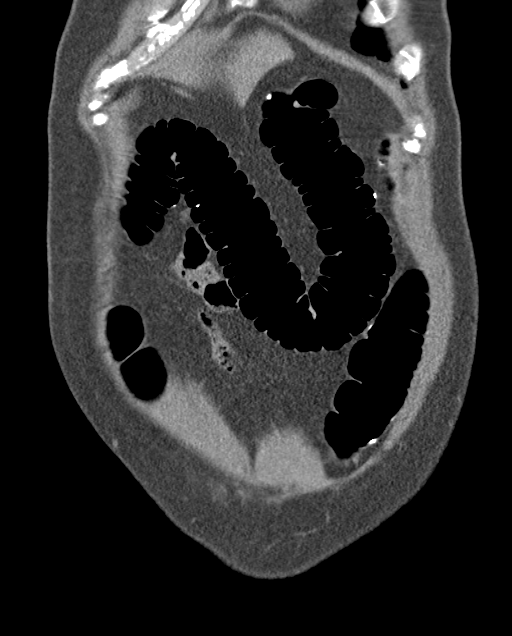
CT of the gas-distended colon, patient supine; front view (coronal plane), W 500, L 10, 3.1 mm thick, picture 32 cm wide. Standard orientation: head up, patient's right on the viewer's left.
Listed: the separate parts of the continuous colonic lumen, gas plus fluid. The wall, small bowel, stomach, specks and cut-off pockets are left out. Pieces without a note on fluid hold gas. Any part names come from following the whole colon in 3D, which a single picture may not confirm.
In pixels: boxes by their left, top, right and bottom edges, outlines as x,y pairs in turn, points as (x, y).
Colon lumen: 4 pieces.
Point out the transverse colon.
Across the midline, outline (314,81,333,88,333,103,302,104,293,98,291,106,326,111,318,123,331,119,335,125,336,135,325,139,339,143,331,153,343,146,360,161,362,172,352,178,361,182,352,188,372,192,372,204,361,209,373,210,363,219,376,214,383,220,389,241,381,246,390,247,394,265,390,274,380,273,387,278,382,295,366,294,379,304,368,319,358,316,365,324,359,332,347,330,349,337,336,347,299,348,260,329,259,315,244,313,240,302,250,292,236,295,230,280,237,275,224,272,233,262,218,259,229,244,215,249,207,240,214,230,200,228,207,219,192,217,202,203,189,205,186,196,196,189,179,187,186,175,179,176,182,161,175,149,168,155,174,177,162,174,175,182,166,186,175,189,176,200,165,205,151,198,164,209,152,210,161,218,159,226,142,222,149,234,137,241,125,219,133,169,142,167,138,143,145,132,160,122,168,129,174,119,192,124,194,133,205,129,233,161,231,173,239,171,243,186,252,188,250,199,265,206,273,236,288,258,283,265,293,265,303,284,293,304,305,296,306,311,316,321,311,289,317,284,330,292,319,279,333,276,321,266,344,251,326,252,320,245,318,234,334,225,318,226,308,210,313,203,304,200,309,191,300,192,305,183,286,176,281,168,286,161,273,153,277,143,268,145,261,135,271,118,265,105,276,96,291,99,302,84), 3.2 cm wide.
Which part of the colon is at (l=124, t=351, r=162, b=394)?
Cecum, 2.2 cm wide.
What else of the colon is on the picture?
Cecum, on the patient's right, (l=110, t=308, r=141, b=357), 1.9 cm wide.
Sigmoid colon near the descending colon, on the patient's left, outline (408,274,417,274,422,279,424,288,413,287,424,294,426,302,421,310,425,314,423,329,405,326,409,333,419,335,420,342,402,400,379,433,362,444,339,451,328,437,327,420,333,413,341,415,335,401,341,386,348,381,364,383,349,370,353,349,370,338,370,330,388,299), 3.4 cm wide.